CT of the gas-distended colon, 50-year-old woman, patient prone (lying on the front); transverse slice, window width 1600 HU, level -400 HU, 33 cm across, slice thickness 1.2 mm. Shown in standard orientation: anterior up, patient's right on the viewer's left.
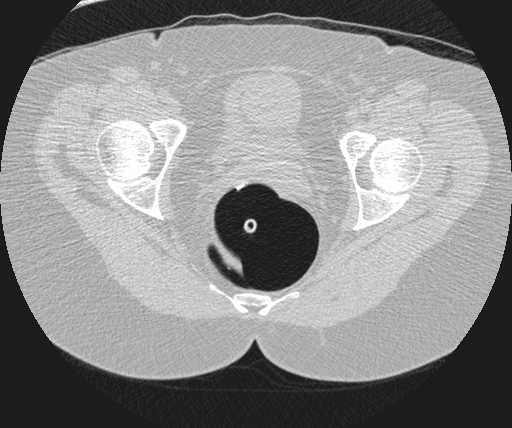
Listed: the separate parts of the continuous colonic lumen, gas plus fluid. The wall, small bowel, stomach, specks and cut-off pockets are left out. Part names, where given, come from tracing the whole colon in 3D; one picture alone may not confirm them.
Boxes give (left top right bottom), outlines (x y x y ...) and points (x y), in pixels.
Height: about 12 cm below the top of the iliac crests. Colon lumen: one piece.
| Part | Side | Place | Width | Content |
| --- | --- | --- | --- | --- |
| rectum | near the midline | (209 184 318 290) | 5.2 cm | gas, with bright residue at its wall |